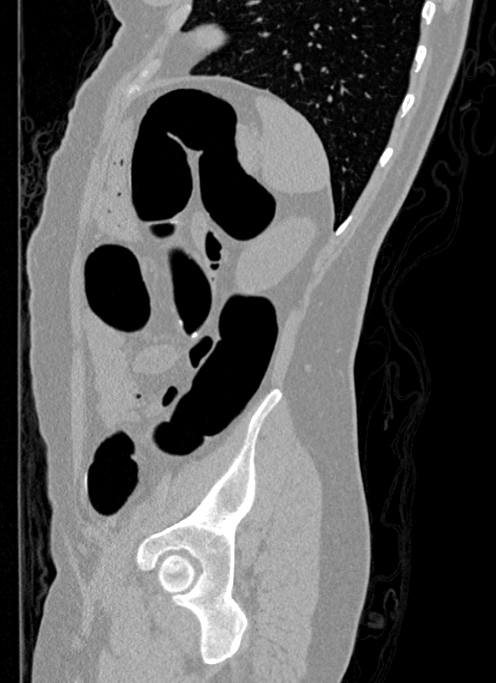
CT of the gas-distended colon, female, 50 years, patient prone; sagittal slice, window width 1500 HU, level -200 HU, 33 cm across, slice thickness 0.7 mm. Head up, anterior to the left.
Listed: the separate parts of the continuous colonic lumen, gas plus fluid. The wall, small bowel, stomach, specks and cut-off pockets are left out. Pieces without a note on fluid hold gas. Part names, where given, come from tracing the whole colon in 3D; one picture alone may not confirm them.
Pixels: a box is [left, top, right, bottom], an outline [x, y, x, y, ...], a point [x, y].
The plane lies 8 cm left of the midline. Colon lumen: 6 pieces.
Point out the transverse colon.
[85, 244, 149, 331], 3.8 cm wide; stretch from the descending colon to the transverse colon, outline [180, 89, 209, 93, 234, 111, 236, 160, 274, 200, 270, 221, 248, 239, 230, 235, 212, 218, 201, 194, 199, 159, 204, 151, 190, 148, 169, 131, 167, 136, 185, 153, 191, 177, 189, 197, 182, 209, 170, 217, 142, 219, 138, 215, 132, 197, 132, 159, 140, 125, 158, 98], 4.0 cm wide; [152, 224, 172, 236], 0.8 cm wide; [171, 250, 210, 333], 2.4 cm wide.
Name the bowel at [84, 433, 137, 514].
Sigmoid colon, 3.2 cm wide, a trace of fluid.
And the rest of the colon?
Descending colon near the sigmoid colon, outline [234, 296, 262, 297, 274, 309, 276, 336, 262, 378, 243, 408, 219, 432, 204, 434, 201, 444, 188, 453, 164, 451, 155, 441, 155, 431, 171, 420, 179, 401, 191, 390, 198, 371, 222, 339, 220, 316], 3.8 cm wide.